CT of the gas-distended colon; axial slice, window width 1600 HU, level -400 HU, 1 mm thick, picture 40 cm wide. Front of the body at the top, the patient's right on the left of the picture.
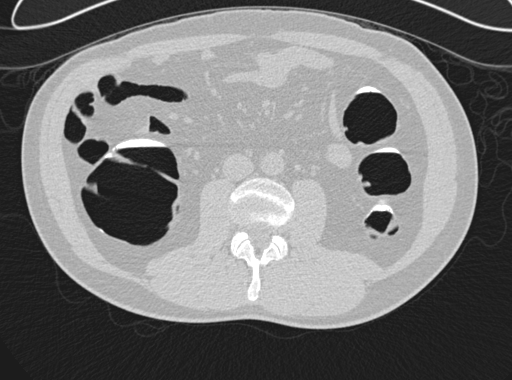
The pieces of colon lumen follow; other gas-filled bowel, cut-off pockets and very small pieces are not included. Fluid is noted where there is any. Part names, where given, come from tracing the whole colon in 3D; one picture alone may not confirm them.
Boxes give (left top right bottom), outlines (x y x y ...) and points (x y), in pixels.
Patient prone (face down): fluid settles along the front wall.
The slice lies about 6 cm above the top of the iliac crests. Colon lumen: 4 pieces.
1. Cecum near the ascending colon, on the patient's right: (82 139 178 244); 5.7 cm wide; 5% of it is fluid, tagged bright, near 900 HU, up to 9 mm deep, fluid at (117 139 165 150).
2. Transverse colon, on the patient's left: (343 87 396 143); 3.7 cm wide; 5% of it is fluid, tagged (1010 HU), up to 6 mm deep, fluid at (358 87 378 94).
3. Transverse colon, on the patient's left: (359 148 410 194); 3.1 cm wide; about 5% fluid, tagged (840 HU), up to 5 mm deep, fluid at (377 148 397 153).
4. Descending colon, on the patient's left: outline (379 203 384 203 391 209 390 218 383 231 377 230 367 224 365 221 372 213 372 209); 1.6 cm wide; fluid fills about 30%, tagged bright, near 640 HU, up to 9 mm deep, fluid at (372 203 391 213).